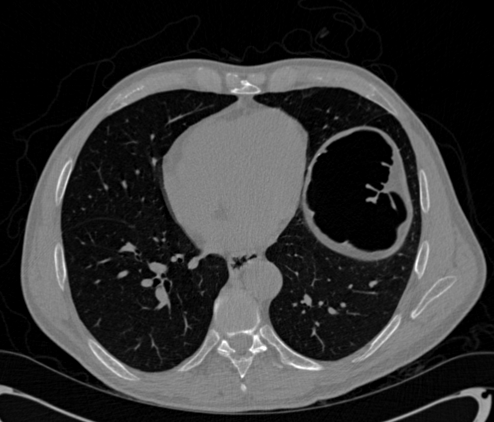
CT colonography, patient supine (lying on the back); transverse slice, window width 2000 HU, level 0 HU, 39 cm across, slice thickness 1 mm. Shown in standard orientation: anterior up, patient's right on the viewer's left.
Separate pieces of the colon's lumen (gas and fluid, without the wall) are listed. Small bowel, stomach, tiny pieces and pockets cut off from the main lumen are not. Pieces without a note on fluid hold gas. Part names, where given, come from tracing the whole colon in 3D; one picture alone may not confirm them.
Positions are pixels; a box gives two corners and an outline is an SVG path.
The slice lies about 24 cm above the iliac crests. Colon lumen: one piece.
Loop of colon, on the patient's left, at x1=307 y1=131 x2=405 y2=250: 4.4 cm wide.